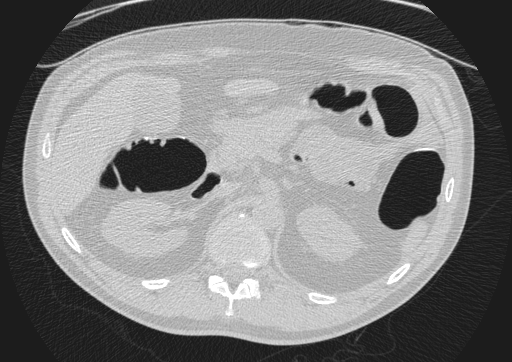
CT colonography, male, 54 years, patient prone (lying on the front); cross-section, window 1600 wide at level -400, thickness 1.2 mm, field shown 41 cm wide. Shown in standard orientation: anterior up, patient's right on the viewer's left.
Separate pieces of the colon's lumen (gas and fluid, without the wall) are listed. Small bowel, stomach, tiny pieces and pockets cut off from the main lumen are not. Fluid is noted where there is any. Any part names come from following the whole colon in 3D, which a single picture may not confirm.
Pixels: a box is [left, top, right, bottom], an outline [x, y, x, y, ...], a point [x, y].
The slice lies about 14 cm above the iliac crests. 6 separate pieces of colon lumen.
1. Ascending colon near the right colic (hepatic) flexure, on the patient's right: outline [109, 164, 117, 181, 117, 184, 112, 188, 102, 184, 101, 182, 102, 175, 106, 171]; 1.1 cm wide.
2. Right colic (hepatic) flexure running into the ascending colon, on the patient's right: [113, 138, 205, 191]; 3.7 cm wide.
3. Transverse colon, on the patient's left: outline [324, 85, 343, 87, 343, 95, 345, 97, 348, 97, 355, 92, 363, 92, 365, 94, 364, 99, 359, 104, 347, 107, 343, 110, 334, 110, 332, 107, 322, 106, 316, 98, 310, 97, 315, 91, 327, 86]; 1.7 cm wide.
4. Transverse colon, on the patient's left: [360, 112, 371, 124]; 0.8 cm wide.
5. Transverse colon, on the patient's left: [373, 85, 417, 136]; 2.7 cm wide.
6. Descending colon, on the patient's left: [379, 151, 443, 228]; 4.0 cm wide; gas, with bright residue at its wall.